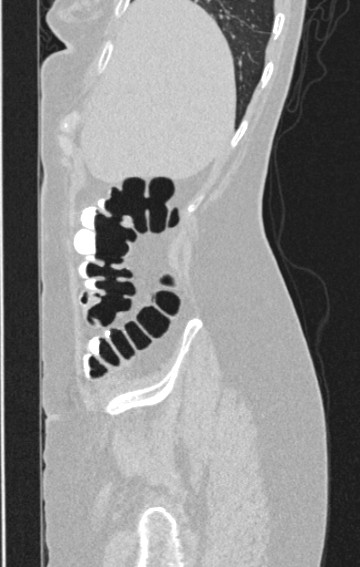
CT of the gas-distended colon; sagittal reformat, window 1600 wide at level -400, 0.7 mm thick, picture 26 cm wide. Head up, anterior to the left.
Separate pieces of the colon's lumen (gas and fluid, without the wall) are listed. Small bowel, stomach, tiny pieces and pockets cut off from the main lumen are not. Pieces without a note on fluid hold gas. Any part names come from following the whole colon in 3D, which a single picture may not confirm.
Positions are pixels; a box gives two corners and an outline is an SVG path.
Patient prone (face down): fluid settles along the front wall.
The plane lies 12 cm right of the midline. 8 separate pieces of colon lumen.
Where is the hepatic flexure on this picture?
Transverse colon running into the hepatic flexure, outline M134 177L143 181L145 198L154 178L169 179L173 192L163 204L159 232L151 230L148 208L144 232L131 215L121 216L119 225L135 238L125 239L122 260L109 266L130 272L115 280L130 282L134 292L122 295L130 300L128 309L116 311L104 326L88 316L107 292L90 294L85 284L107 279L87 271L89 264L103 267L105 261L86 259L74 247V236L86 228L85 208L110 218L99 200L110 199L113 188L121 192Z, 2.9 cm wide, fluid fills about 15%, tagged bright, near 780 HU, up to 18 mm deep, fluid at x1=98 y1=200 x2=106 y2=209, x1=74 y1=208 x2=98 y2=260 and x1=85 y1=278 x2=101 y2=294; x1=169 y1=208 x2=178 y2=226, 0.6 cm wide.
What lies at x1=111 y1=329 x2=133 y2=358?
Cecum, 0.9 cm wide.
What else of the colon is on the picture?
Cecum, outline M88 354H90V356L94 358L106 370L102 374H99L96 377L87 376L84 370L83 358L85 355Z, 1.2 cm wide, fluid fills about 40%, tagged bright, near 590 HU, up to 6 mm deep, fluid at x1=83 y1=354 x2=91 y2=376.
Cecum, outline M93 338L103 339L108 344L118 359L117 364H113L101 356H96L90 349V342Z, 1.2 cm wide, fluid fills about 40%, tagged bright, near 2140 HU, up to 9 mm deep, fluid at x1=90 y1=338 x2=101 y2=356.
Cecum near the ascending colon, outline M129 322H133L150 340L145 347L140 349L137 348L135 342L130 337L125 327L126 324Z, 0.9 cm wide.
Cecum-ascending junction, outline M147 307L154 308L168 320L166 329L161 333V335L157 337H154L137 318L140 311Z, 1.5 cm wide.
Ascending colon near the cecum, x1=156 y1=291 x2=178 y2=314, 1.3 cm wide.